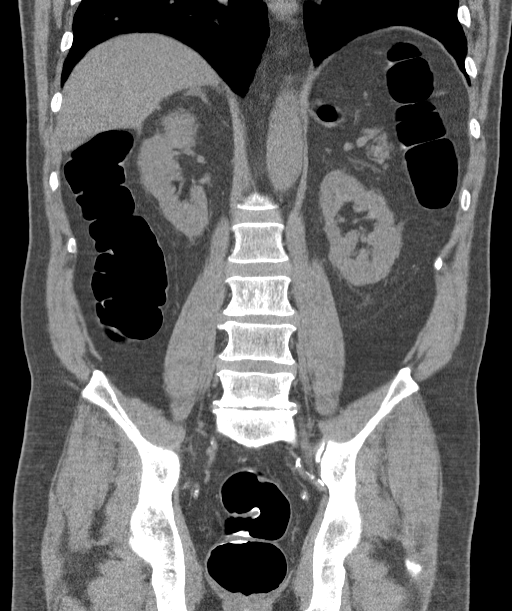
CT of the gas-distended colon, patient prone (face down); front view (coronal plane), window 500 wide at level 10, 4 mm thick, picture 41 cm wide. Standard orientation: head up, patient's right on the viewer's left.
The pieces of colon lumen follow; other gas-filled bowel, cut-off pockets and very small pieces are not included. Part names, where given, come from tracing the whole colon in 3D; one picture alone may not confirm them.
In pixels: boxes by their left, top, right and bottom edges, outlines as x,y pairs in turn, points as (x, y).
Colon lumen: 8 pieces.
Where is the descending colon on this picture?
Descending colon running into the left colic (splenic) flexure, on the patient's left, (l=388, t=58, r=430, b=102), 3.2 cm wide, no fluid; on the patient's left, outline (416,104,426,104,431,106,432,108,422,111,413,116,405,118,398,117,399,111,403,107,414,106), 0.9 cm wide, filled with gas; on the patient's left, (l=398, t=114, r=442, b=144), 1.9 cm wide, gas only; on the patient's left, (l=406, t=140, r=455, b=207), 3.6 cm wide, gas-filled, no fluid.
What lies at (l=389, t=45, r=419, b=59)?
Left colic (splenic) flexure, 1.1 cm wide, gas-filled, no fluid.
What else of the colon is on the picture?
Hepatic flexure running into the ascending colon, on the patient's right, outline (108,132,123,132,131,138,130,146,116,163,123,180,115,186,128,191,133,206,127,216,145,223,162,256,164,300,155,305,161,316,160,324,145,337,127,334,121,326,103,321,97,312,98,305,105,311,105,303,112,302,114,296,97,299,94,275,108,273,96,269,96,264,100,256,116,254,111,247,97,249,91,226,98,218,85,216,78,201,85,191,74,191,65,171,74,161,76,151), 4.6 cm wide, no fluid.
Rectum, near the midline, (l=209, t=542, r=285, b=594), 4.0 cm wide, gas only.
Rectum near the sigmoid colon, near the midline, (l=223, t=473, r=288, b=538), 2.9 cm wide, a little fluid, tagged (620 HU), fluid at (l=230, t=528, r=249, b=534).